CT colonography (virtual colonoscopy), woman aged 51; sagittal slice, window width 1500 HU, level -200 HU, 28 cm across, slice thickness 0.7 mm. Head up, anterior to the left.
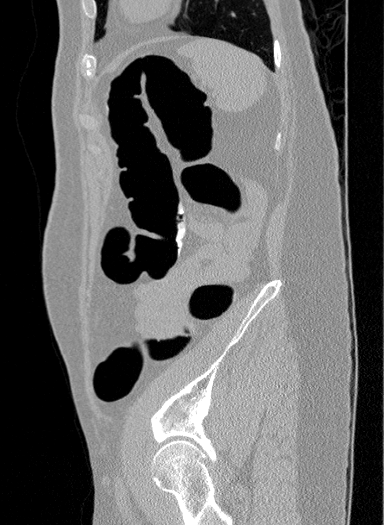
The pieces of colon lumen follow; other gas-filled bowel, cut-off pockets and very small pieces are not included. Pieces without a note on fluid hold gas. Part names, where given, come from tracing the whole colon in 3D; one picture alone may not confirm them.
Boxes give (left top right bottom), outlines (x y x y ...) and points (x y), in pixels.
Patient supine (lying on the back): fluid settles along the back wall.
The plane lies 10 cm left of the midline. 4 separate pieces of colon lumen.
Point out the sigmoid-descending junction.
(190 285 232 319), 2.3 cm wide.
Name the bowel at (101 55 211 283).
Stretch from the descending colon to the transverse colon, 3.4 cm wide, a little fluid, tagged bright, near 540 HU, up to 7 mm deep, fluid at (177 203 183 215) and (175 218 184 253).
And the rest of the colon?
Sigmoid colon, (94 347 141 401), 2.8 cm wide.
Descending colon, (181 164 239 210), 2.7 cm wide.